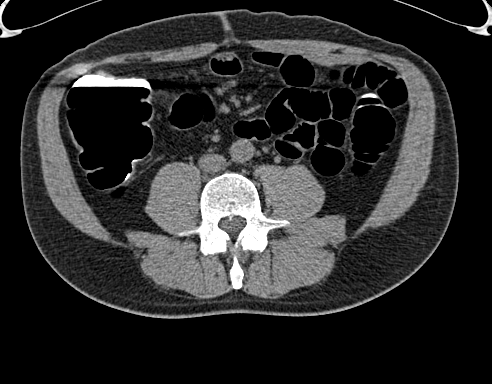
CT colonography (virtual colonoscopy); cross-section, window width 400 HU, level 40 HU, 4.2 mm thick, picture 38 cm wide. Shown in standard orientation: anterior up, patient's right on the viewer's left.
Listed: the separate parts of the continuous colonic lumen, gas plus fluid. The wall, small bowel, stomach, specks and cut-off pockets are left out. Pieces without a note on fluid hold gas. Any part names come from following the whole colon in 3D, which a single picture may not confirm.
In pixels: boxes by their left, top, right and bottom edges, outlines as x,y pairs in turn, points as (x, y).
Patient prone: fluid settles along the anterior wall.
The slice lies about 2 cm above the top of the iliac crests. Colon lumen: 2 pieces.
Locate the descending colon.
On the patient's left, (l=352, t=107, r=393, b=151), 2.4 cm wide.
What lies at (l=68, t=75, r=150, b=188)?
Stretch from the ascending colon to the cecum, 4.9 cm wide, fluid fills about 10%, contrast-tagged, about 1010 HU, up to 12 mm deep, fluid at (l=74, t=75, r=148, b=90).
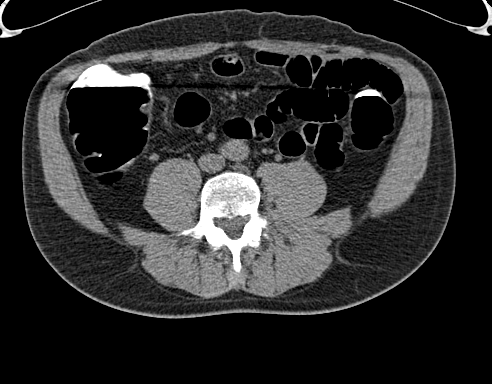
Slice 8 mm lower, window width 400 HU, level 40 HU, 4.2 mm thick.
3 separate pieces of colon lumen.
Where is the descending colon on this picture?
On the patient's left, (l=352, t=90, r=392, b=135), 2.5 cm wide, fluid fills about 10%, tagged (1100 HU), up to 7 mm deep, fluid at (l=357, t=90, r=378, b=98); on the patient's left, (l=353, t=136, r=377, b=148), 0.8 cm wide.
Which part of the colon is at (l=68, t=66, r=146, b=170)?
Cecum near the ascending colon, 5.3 cm wide, fluid fills about 15%, tagged bright, near 1060 HU, up to 19 mm deep, fluid at (l=72, t=66, r=140, b=89).
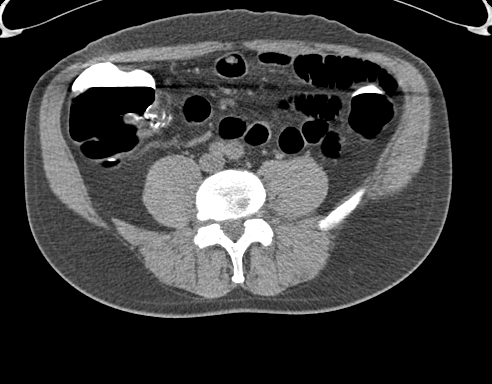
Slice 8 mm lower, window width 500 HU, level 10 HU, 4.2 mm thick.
2 separate pieces of colon lumen.
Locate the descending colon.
On the patient's left, (l=350, t=87, r=390, b=129), 2.5 cm wide, fluid fills about 10%, contrast-tagged, about 600 HU, up to 8 mm deep, fluid at (l=356, t=87, r=380, b=96).
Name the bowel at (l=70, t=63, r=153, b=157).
Cecum near the ascending colon, 3.7 cm wide, fluid fills about 25%, tagged bright, near 1350 HU, up to 22 mm deep, fluid at (l=86, t=63, r=153, b=90).